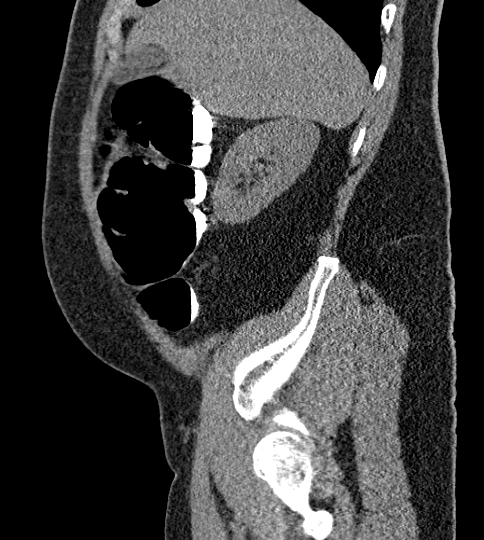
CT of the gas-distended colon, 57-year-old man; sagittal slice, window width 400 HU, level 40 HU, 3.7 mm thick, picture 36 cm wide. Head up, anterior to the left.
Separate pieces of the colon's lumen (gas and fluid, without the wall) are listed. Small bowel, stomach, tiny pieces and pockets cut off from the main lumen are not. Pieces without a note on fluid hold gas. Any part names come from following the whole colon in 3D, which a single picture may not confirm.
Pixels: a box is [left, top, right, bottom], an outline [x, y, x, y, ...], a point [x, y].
The fluid lies against the posterior wall of the bowel, so the patient is supine (face up).
The plane lies 9 cm right of the midline. 3 separate pieces of colon lumen.
1. Colonic loop: [98, 157, 205, 280]; 4.9 cm wide; fluid fills about 5%, contrast-tagged, about 1040 HU, up to 10 mm deep, fluid at [192, 170, 205, 198] and [189, 210, 205, 243].
2. Colonic loop: outline [146, 80, 164, 83, 168, 91, 175, 89, 173, 97, 185, 94, 196, 101, 200, 111, 208, 112, 210, 138, 196, 143, 197, 148, 209, 149, 205, 164, 173, 159, 149, 137, 146, 146, 133, 138, 129, 130, 142, 125, 143, 119, 126, 127, 116, 122, 113, 105, 121, 89]; 4.1 cm wide; fluid fills about 20%, tagged bright, near 1060 HU, up to 17 mm deep, fluid at [189, 98, 211, 164].
3. Colonic loop: [139, 279, 197, 328]; 3.1 cm wide; 10% of it is fluid, tagged bright, near 820 HU, up to 7 mm deep, fluid at [188, 286, 197, 322].